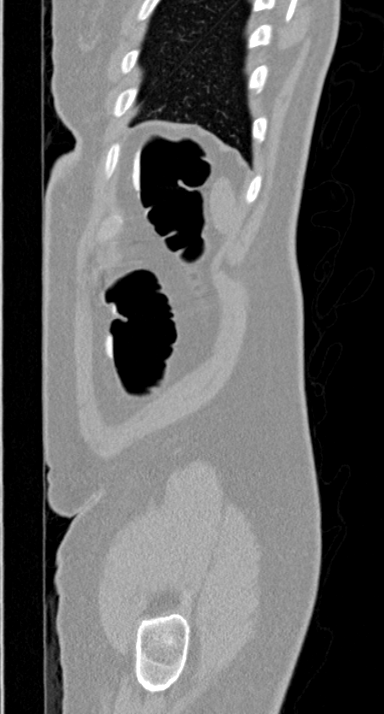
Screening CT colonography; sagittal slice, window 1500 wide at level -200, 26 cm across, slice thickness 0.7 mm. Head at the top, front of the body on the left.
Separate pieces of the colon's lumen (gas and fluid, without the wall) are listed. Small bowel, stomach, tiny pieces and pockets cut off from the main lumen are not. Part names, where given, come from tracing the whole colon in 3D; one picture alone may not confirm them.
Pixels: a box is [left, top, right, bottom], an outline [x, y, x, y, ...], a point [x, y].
Position: prone (face down), as the fluid layers on the front side.
The plane lies 12 cm left of the midline. Colon lumen: 2 pieces.
1. Transverse colon: [102, 270, 176, 393]; 3.7 cm wide; under 5% fluid, contrast-tagged, about 480 HU, up to 5 mm deep, fluid at [112, 307, 121, 316] and [106, 335, 113, 357].
2. Descending colon running into the left colic (splenic) flexure: [133, 138, 209, 260]; 3.1 cm wide; about 5% fluid, contrast-tagged, about 510 HU, up to 6 mm deep, fluid at [133, 152, 141, 190].